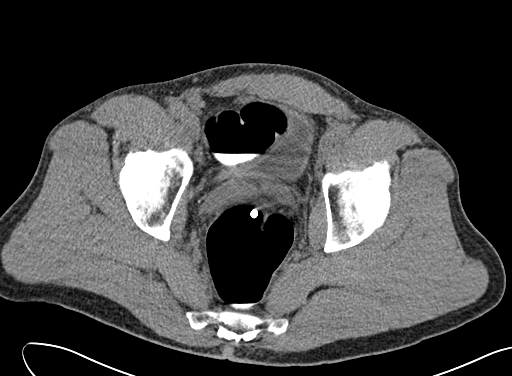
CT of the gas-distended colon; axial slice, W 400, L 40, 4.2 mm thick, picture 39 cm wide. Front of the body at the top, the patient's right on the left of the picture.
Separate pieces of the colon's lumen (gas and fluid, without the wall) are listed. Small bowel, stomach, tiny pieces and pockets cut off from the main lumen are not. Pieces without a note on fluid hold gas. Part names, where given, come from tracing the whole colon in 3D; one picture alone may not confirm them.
Boxes give (left top right bottom), outlines (x y x y ...) and points (x y), in pixels.
Position: supine (lying on the back), as the fluid layers on the posterior side.
The slice lies about 12 cm below the iliac crests. Colon lumen: 2 pieces.
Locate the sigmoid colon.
Near the midline, outline (255 104 278 111 284 119 283 128 273 130 272 140 257 150 256 156 234 163 223 162 215 155 207 134 208 122 212 119 217 125 223 113 232 112 237 116 238 124 243 126 246 124 242 116 243 110), 3.0 cm wide, about 15% fluid, contrast-tagged, about 750 HU, up to 10 mm deep, fluid at (215 151 257 163).
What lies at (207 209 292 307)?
Rectum near the sigmoid colon, 4.8 cm wide, under 5% fluid, tagged (360 HU), up to 5 mm deep, fluid at (234 301 254 307).